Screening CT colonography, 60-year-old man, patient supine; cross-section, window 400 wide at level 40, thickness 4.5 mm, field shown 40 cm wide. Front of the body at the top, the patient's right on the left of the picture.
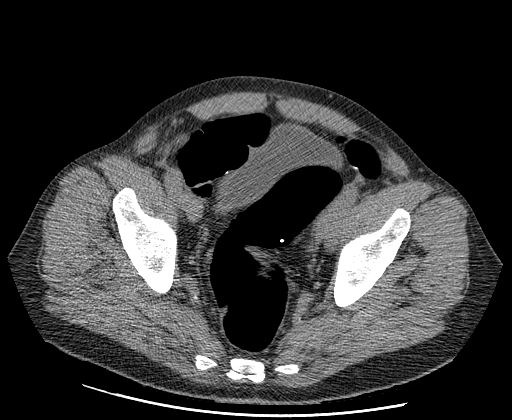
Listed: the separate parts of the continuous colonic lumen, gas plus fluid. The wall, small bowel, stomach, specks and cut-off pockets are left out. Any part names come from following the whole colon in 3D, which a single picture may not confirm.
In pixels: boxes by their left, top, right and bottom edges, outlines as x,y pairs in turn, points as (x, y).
The slice lies about 11 cm below the iliac crests. The open lumen of the colon shows in 3 places.
Sigmoid colon, on the patient's right, at outline (253,116,263,120,265,130,260,141,245,144,244,160,212,178,188,184,181,156,194,134,200,132,204,135,203,127,208,124): 3.5 cm wide, gas-filled, no fluid. Stretch from the rectum to the sigmoid colon, across the midline, at outline (310,169,332,174,337,183,311,217,287,240,280,237,278,242,245,240,238,244,250,264,237,273,240,280,235,281,239,283,234,288,262,281,280,292,283,304,268,342,258,349,248,349,232,341,226,331,225,321,238,291,231,289,222,299,218,298,212,279,216,251,236,220,284,179): 4.0 cm wide, no fluid. Sigmoid colon, on the patient's left, at outline (355,142,364,145,372,152,377,165,377,169,375,172,367,174,351,160,350,154,347,149,351,144): 1.6 cm wide, no fluid.